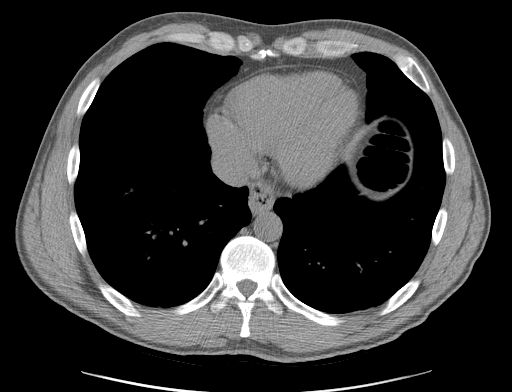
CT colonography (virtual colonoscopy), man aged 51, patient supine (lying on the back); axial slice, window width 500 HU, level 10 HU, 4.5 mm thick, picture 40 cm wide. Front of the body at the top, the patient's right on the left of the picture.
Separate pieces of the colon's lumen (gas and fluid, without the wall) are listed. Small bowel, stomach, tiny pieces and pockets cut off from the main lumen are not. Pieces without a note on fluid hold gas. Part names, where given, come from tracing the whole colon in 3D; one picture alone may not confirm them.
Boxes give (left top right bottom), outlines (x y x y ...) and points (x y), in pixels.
The slice lies about 21 cm above the iliac crests. Colon lumen: 4 pieces.
1. Left colic (splenic) flexure, on the patient's left: (358 158 405 188); 2.2 cm wide.
2. Left colic (splenic) flexure, on the patient's left: outline (371 147 400 153 405 157 405 160 398 160 368 154 366 152); 0.7 cm wide.
3. Left colic (splenic) flexure, on the patient's left: (372 136 406 149); 0.9 cm wide.
4. Left colic (splenic) flexure, on the patient's left: (382 125 399 133); 0.5 cm wide.